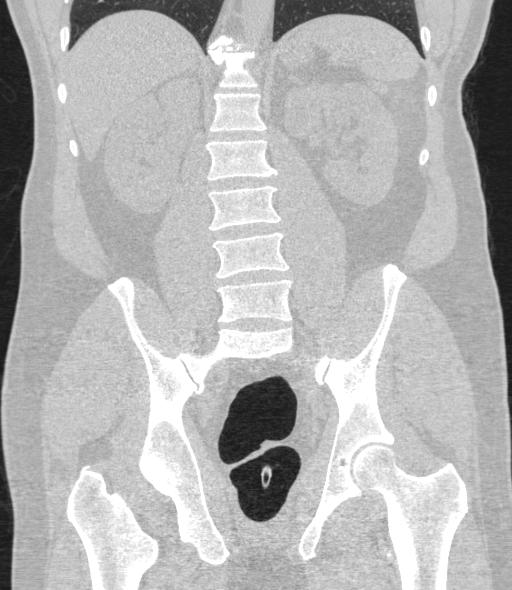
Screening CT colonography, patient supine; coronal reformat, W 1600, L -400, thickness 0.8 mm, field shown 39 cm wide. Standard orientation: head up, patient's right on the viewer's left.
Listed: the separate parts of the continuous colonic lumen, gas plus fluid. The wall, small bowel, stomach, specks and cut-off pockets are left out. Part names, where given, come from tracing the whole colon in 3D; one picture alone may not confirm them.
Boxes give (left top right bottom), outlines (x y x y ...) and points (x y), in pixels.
Colon lumen: 2 pieces.
1. Rectum near the sigmoid colon, near the midline: outline (272 377 281 377 294 395 295 415 291 430 280 439 265 438 258 448 242 458 225 462 219 441 233 401 246 386); 4.3 cm wide; gas only.
2. Rectum, near the midline: outline (280 446 291 448 297 454 297 473 278 510 264 520 252 519 241 507 238 488 232 482 231 472); 4.0 cm wide; no fluid.